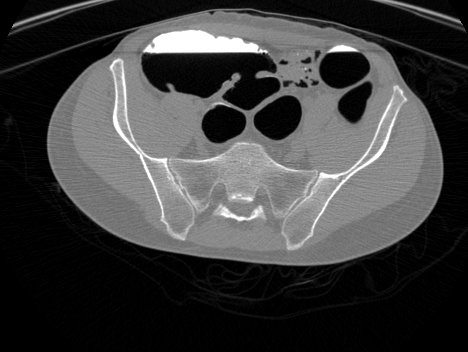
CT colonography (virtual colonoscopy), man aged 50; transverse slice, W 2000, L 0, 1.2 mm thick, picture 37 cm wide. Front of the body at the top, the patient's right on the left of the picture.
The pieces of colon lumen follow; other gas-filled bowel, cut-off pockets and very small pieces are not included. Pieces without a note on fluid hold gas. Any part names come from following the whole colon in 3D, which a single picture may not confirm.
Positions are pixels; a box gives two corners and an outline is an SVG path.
Position: prone (lying on the front), as the fluid layers on the front side.
Level: about 6 cm below the top of the iliac crests. The open lumen of the colon shows in 5 places.
Cecum, on the patient's right, at outline M184 30L239 38L265 50L261 55L275 65V70L260 69L254 77L275 78L278 89L249 109L223 97L239 82L242 75L238 71L205 97L178 91L171 82L164 84L168 91L161 90L143 69L144 50L157 36Z: 4.9 cm wide, about 30% fluid, tagged bright, near 1230 HU, up to 20 mm deep, fluid at x1=144 y1=30 x2=266 y2=55. Sigmoid colon, near the midline, at x1=202 y1=106 x2=245 y2=142: 2.6 cm wide, gas, with bright residue at its wall. Sigmoid colon, on the patient's left, at x1=254 y1=96 x2=300 y2=139: 2.8 cm wide. Sigmoid colon, on the patient's left, at x1=320 y1=45 x2=368 y2=87: 3.1 cm wide, about 10% fluid, tagged bright, near 1120 HU, up to 7 mm deep, fluid at x1=328 y1=45 x2=359 y2=53. Sigmoid-descending junction, on the patient's left, at outline M367 82L370 84V93L365 100L363 111L359 118L355 121H351L339 110V102L348 92Z: 1.9 cm wide.
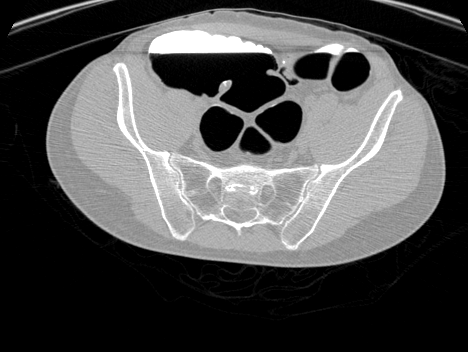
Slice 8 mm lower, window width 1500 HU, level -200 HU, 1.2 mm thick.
5 separate pieces of colon lumen.
Cecum, near the midline, at x1=151 y1=30 x2=284 y2=111: 4.7 cm wide, about 30% fluid, contrast-tagged, about 1220 HU, up to 21 mm deep, fluid at x1=152 y1=30 x2=271 y2=56. Sigmoid colon, near the midline, at x1=200 y1=107 x2=242 y2=150: 2.9 cm wide. Sigmoid colon, near the midline, at x1=240 y1=128 x2=269 y2=153: 1.6 cm wide. Sigmoid colon, on the patient's left, at x1=256 y1=101 x2=301 y2=142: 2.8 cm wide. Sigmoid colon, on the patient's left, at outline M331 44L359 50V53L366 59L369 66L368 74L361 83L345 90H339L333 85L332 76L342 58L341 54H330L326 74L322 78L302 77L296 73L295 65L300 59Z: 2.5 cm wide, fluid fills about 15%, tagged bright, near 1000 HU, up to 10 mm deep, fluid at x1=313 y1=44 x2=359 y2=56.
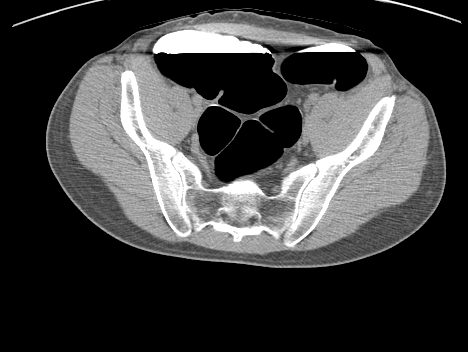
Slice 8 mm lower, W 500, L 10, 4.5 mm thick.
4 separate pieces of colon lumen.
Cecum, near the midline, at outline M184 30L230 36L266 49L273 61L270 70L285 85L284 95L252 112H243L219 102L224 87L207 98L195 86L176 81L160 68L155 46L163 36Z: 4.4 cm wide, fluid fills about 30%, tagged bright, near 1210 HU, up to 21 mm deep, fluid at x1=155 y1=30 x2=268 y2=56. Sigmoid colon, near the midline, at x1=198 y1=107 x2=239 y2=153: 2.8 cm wide. Sigmoid colon, near the midline, at outline M287 107L297 110L300 117V130L294 142L283 146L279 155L264 165L228 178L220 175L217 158L235 140L244 123L255 121L274 136L275 129L264 122L261 116Z: 3.1 cm wide. Sigmoid colon, on the patient's left, at x1=282 y1=44 x2=365 y2=89: 2.8 cm wide, fluid fills about 15%, tagged bright, near 990 HU, up to 8 mm deep, fluid at x1=299 y1=44 x2=355 y2=53.